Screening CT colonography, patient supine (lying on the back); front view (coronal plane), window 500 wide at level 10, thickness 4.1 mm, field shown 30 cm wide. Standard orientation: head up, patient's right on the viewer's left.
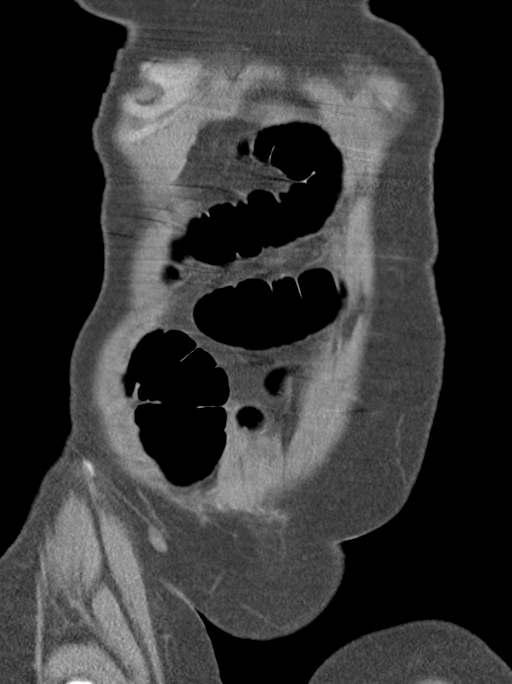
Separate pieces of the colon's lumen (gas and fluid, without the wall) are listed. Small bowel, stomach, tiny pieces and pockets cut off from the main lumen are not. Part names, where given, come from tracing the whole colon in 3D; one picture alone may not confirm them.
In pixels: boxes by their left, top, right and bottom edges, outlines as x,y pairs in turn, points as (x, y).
The open lumen of the colon shows in 3 places.
| Part | Side | Place | Width | Content |
| --- | --- | --- | --- | --- |
| cecum | on the patient's right | (l=131, t=332, r=227, b=478) | 3.7 cm | no fluid |
| transverse colon | on the patient's left | outline (288,127,318,132,336,158,334,190,327,197,329,204,319,222,295,231,291,237,260,243,256,252,241,253,235,247,230,257,219,260,199,256,187,246,197,225,204,218,212,219,212,210,227,206,236,210,241,206,249,208,255,195,260,194,283,206,284,198,290,197,301,184,309,186,309,180,320,174,314,167,303,178,284,171,273,160,278,146,275,138,268,152,261,153,260,143,269,132) | 2.5 cm | filled with gas |
| transverse colon | near the midline | (l=196, t=273, r=334, b=344) | 3.3 cm | gas only |